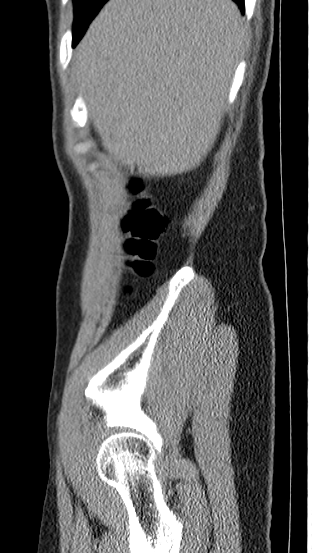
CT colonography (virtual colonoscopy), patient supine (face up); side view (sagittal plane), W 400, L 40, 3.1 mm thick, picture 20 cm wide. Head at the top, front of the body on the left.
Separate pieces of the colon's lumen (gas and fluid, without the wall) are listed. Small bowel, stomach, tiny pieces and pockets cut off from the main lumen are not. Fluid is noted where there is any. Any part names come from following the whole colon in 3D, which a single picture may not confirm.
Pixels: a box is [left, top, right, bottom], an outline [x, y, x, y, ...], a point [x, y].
The plane lies 9 cm right of the midline. Colon lumen: 2 pieces.
1. Ascending colon: [129, 210, 161, 237]; 1.6 cm wide.
2. Ascending colon: [133, 241, 152, 258]; 0.8 cm wide.